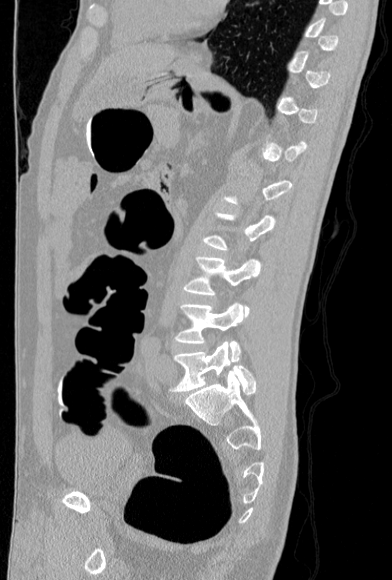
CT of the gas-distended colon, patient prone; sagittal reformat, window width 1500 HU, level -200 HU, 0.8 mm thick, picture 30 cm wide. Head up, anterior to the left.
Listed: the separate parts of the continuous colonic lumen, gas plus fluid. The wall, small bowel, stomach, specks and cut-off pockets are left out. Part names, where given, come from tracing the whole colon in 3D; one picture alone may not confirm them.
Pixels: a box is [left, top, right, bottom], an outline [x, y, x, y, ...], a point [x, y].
The plane lies 2 cm left of the midline. 5 separate pieces of colon lumen.
| Part | Place | Width | Content |
| --- | --- | --- | --- |
| sigmoid colon | outline [101, 255, 121, 255, 139, 267, 146, 280, 138, 288, 147, 296, 139, 310, 142, 329, 131, 333, 130, 359, 117, 364, 123, 367, 118, 372, 99, 370, 114, 376, 95, 388, 105, 415, 101, 427, 87, 434, 60, 417, 60, 410, 69, 408, 59, 402, 59, 382, 78, 361, 98, 363, 81, 353, 75, 340, 83, 328, 102, 330, 89, 319, 117, 290, 106, 285, 99, 303, 88, 299, 86, 313, 68, 311, 63, 301, 70, 297, 68, 287] | 2.9 cm | under 5% fluid, tagged bright, near 560 HU, fluid at [58, 379, 67, 408] |
| transverse colon | [86, 109, 152, 171] | 4.3 cm | a little fluid, tagged bright, near 710 HU, up to 5 mm deep, fluid at [86, 124, 91, 144] |
| sigmoid colon | [105, 189, 173, 253] | 3.3 cm | gas only |
| sigmoid colon near the rectum | outline [118, 389, 121, 389, 125, 392, 130, 400, 137, 403, 141, 407, 145, 413, 147, 423, 145, 422, 144, 425, 130, 425, 113, 408, 113, 395, 114, 392] | 1.6 cm | no fluid |
| rectum near the sigmoid colon | [124, 426, 230, 543] | 4.7 cm | no fluid |